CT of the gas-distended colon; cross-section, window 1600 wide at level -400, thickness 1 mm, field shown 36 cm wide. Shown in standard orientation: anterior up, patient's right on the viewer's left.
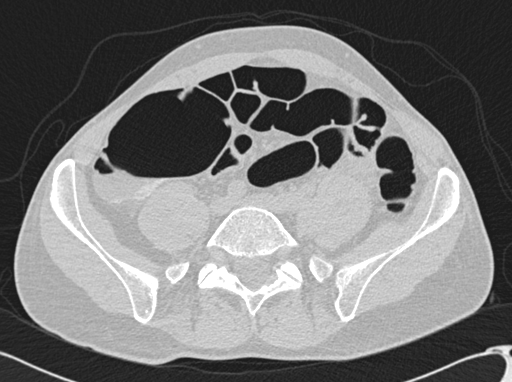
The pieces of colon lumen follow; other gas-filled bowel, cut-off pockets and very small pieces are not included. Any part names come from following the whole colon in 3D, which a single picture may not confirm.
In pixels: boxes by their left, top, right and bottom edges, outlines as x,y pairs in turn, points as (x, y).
Patient supine (face up): fluid settles along the posterior wall.
The slice lies about 3 cm below the top of the iliac crests. Colon lumen: 3 pieces.
1. Cecum, on the patient's right: outline (194,88,213,96,225,107,228,116,221,120,230,128,227,140,204,169,189,175,166,176,167,180,133,214,124,215,99,195,94,181,99,158,110,169,113,164,103,150,109,145,112,129,146,96,182,89,176,95,182,102); 5.8 cm wide; about 20% fluid, untagged (30 HU), up to 37 mm deep, fluid at (l=94, t=165, r=167, b=216).
2. Sigmoid colon, near the midline: outline (303,141,312,146,315,156,314,162,308,170,264,186,253,184,249,180,248,170,259,159,288,145); 2.2 cm wide; filled with gas.
3. Junction of the sigmoid and descending colon, on the patient's left: (l=376, t=137, r=414, b=199); 2.2 cm wide; gas-filled, no fluid.